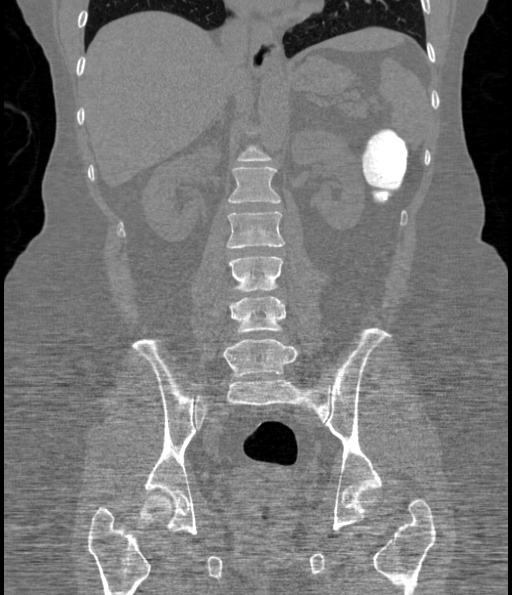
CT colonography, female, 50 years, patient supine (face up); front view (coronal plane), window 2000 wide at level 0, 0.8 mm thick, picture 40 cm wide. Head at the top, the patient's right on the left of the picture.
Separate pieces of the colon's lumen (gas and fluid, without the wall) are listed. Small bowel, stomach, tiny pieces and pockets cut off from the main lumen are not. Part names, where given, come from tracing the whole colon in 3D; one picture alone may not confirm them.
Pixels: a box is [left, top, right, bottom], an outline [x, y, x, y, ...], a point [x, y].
The open lumen of the colon shows in 2 places.
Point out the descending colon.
On the patient's left, [362, 129, 407, 201], 3.4 cm wide, fluid-filled, almost no gas, tagged bright, near 1150 HU.
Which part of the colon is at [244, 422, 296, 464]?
Upper rectum or lowest sigmoid colon, 3.1 cm wide, no fluid.